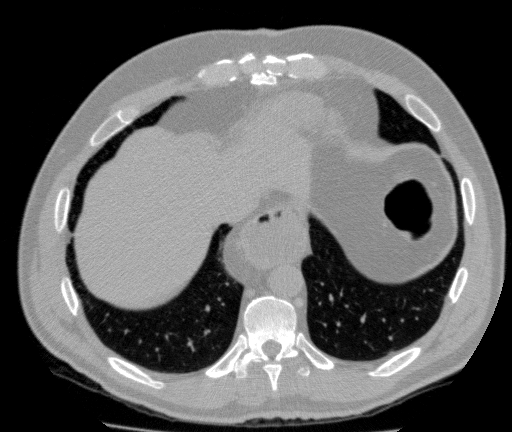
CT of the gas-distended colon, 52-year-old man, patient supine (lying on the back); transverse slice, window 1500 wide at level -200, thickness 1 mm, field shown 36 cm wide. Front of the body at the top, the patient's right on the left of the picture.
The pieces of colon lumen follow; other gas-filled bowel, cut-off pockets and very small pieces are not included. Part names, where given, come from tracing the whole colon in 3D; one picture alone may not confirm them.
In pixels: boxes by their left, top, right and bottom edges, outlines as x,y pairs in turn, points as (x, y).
The slice lies about 21 cm above the iliac crests. One piece of colon lumen.
1. Splenic flexure, on the patient's left: (l=385, t=180, r=431, b=236); 3.0 cm wide; gas-filled, no fluid.